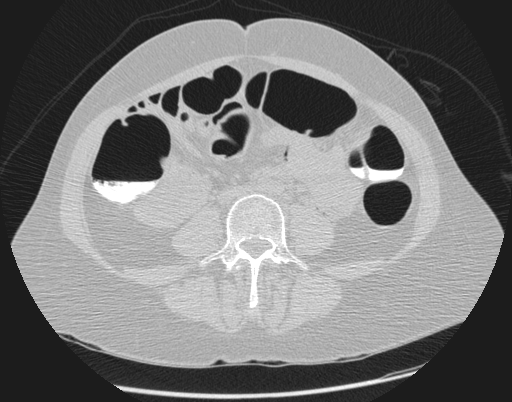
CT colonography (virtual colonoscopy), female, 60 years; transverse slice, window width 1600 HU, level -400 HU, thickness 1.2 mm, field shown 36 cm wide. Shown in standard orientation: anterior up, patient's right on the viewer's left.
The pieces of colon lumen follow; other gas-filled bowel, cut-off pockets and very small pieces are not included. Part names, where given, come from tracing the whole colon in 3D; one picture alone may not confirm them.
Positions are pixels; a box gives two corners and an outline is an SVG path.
Position: supine (lying on the back), as the fluid layers on the posterior side.
Height: about 2 cm above the top of the iliac crests. 7 separate pieces of colon lumen.
Ascending colon near the hepatic flexure, on the patient's right, at x1=92 y1=115 x2=169 y2=202: 4.5 cm wide, 20% of it is fluid, contrast-tagged, about 550 HU, up to 18 mm deep, fluid at x1=94 y1=178 x2=159 y2=202. Sigmoid colon, on the patient's right, at outline M224 66L238 72L240 84L235 93L225 97L215 111L199 112L184 101L183 88L185 85L202 77L213 80L215 70Z: 2.4 cm wide, gas-filled, no fluid. Sigmoid colon, near the midline, at outline M233 116H242L247 122V129L241 148L230 155L213 152L212 148L216 141L225 140L232 144L236 143L223 129V124Z: 1.5 cm wide, no fluid. Transverse colon, near the midline, at x1=246 y1=73 x2=265 y2=107: 1.1 cm wide, gas-filled, no fluid. Transverse colon, on the patient's left, at x1=263 y1=70 x2=355 y2=136: 3.9 cm wide, gas only. Transverse colon, on the patient's left, at outline M378 126L385 127L393 134L400 146L403 161L402 171L395 179L375 182L367 176L356 175L350 169L352 167L350 160L352 156L358 155L360 166L368 165L364 152L365 147L373 135L374 128Z: 2.6 cm wide, fluid fills about 30%, tagged bright, near 770 HU, up to 13 mm deep, fluid at x1=350 y1=165 x2=402 y2=182. Descending colon, on the patient's left, at x1=364 y1=182 x2=410 y2=224: 2.9 cm wide, filled with gas.
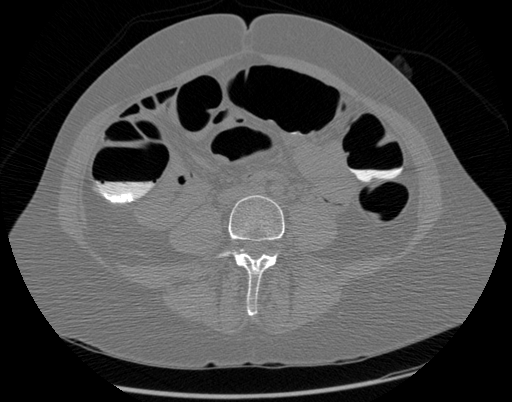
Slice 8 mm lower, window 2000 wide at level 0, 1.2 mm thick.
Colon lumen: 8 pieces.
Ascending colon, on the patient's right, at x1=93 y1=144 x2=168 y2=203: 3.9 cm wide, fluid fills about 30%, tagged bright, near 620 HU, up to 18 mm deep, fluid at x1=95 y1=179 x2=154 y2=203. Ascending colon, on the patient's right, at x1=106 y1=121 x2=141 y2=140: 1.3 cm wide, gas only. Ascending colon near the hepatic flexure, on the patient's right, at x1=137 y1=121 x2=158 y2=138: 0.8 cm wide, no fluid. Sigmoid colon, on the patient's right, at x1=177 y1=76 x2=221 y2=130: 2.2 cm wide, no fluid. Sigmoid colon, near the midline, at outline M237 127H245L255 132H260L268 138L270 143L268 147L259 148L232 160L226 155L213 152L212 143L215 138L220 133Z: 2.0 cm wide, gas-filled, no fluid. Transverse colon, near the midline, at x1=229 y1=66 x2=338 y2=133: 3.9 cm wide, gas only. Transverse colon, on the patient's left, at x1=343 y1=114 x2=402 y2=181: 2.5 cm wide, about 20% fluid, tagged (780 HU), up to 12 mm deep, fluid at x1=348 y1=165 x2=401 y2=181. Descending colon, on the patient's left, at x1=360 y1=182 x2=407 y2=220: 2.2 cm wide, filled with gas.
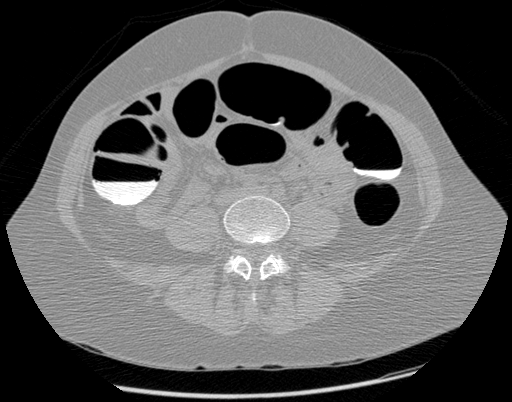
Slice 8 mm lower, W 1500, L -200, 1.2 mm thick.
8 separate pieces of colon lumen.
Ascending colon, on the patient's right, at x1=93 y1=157 x2=160 y2=205: 2.9 cm wide, about 50% fluid, contrast-tagged, about 590 HU, up to 20 mm deep, fluid at x1=93 y1=178 x2=157 y2=205. Ascending colon, on the patient's right, at x1=94 y1=118 x2=152 y2=153: 2.4 cm wide, gas only. Upper cecum or lowest ascending colon, on the patient's right, at x1=152 y1=126 x2=164 y2=140: 0.5 cm wide, gas only. Sigmoid colon, on the patient's right, at x1=173 y1=79 x2=214 y2=136: 2.8 cm wide, no fluid. Sigmoid colon, near the midline, at x1=216 y1=124 x2=284 y2=164: 2.8 cm wide, gas-filled, no fluid. Transverse colon, near the midline, at x1=219 y1=63 x2=330 y2=129: 3.9 cm wide, gas only. Transverse colon, on the patient's left, at x1=335 y1=102 x2=401 y2=180: 3.4 cm wide, fluid fills about 10%, contrast-tagged, about 790 HU, fluid at x1=351 y1=165 x2=400 y2=180. Descending colon near the sigmoid colon, on the patient's left, at x1=355 y1=184 x2=398 y2=224: 2.7 cm wide, gas-filled, no fluid.